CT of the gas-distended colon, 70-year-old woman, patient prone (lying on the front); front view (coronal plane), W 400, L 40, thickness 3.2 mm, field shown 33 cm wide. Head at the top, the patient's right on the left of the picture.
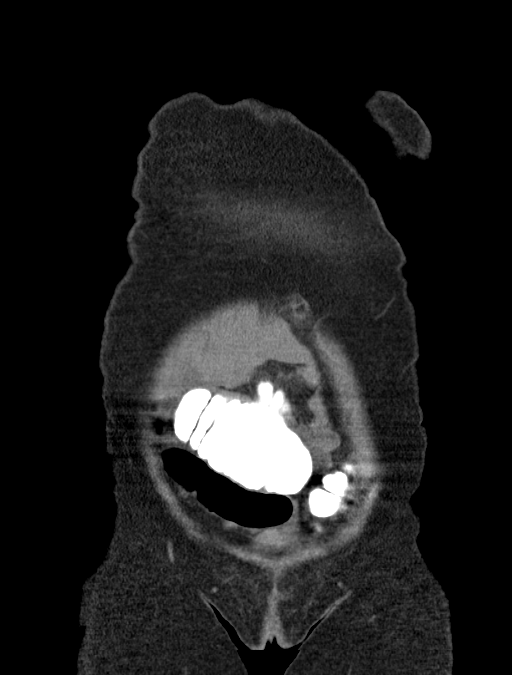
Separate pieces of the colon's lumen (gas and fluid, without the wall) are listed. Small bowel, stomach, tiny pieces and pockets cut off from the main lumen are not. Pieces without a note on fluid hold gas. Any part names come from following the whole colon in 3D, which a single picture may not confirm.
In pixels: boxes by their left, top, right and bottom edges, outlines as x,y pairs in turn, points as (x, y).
Colon lumen: 2 pieces.
Colonic loop, near the midline, at outline (263,385,279,396,276,414,299,438,310,458,309,475,294,492,243,485,212,465,176,432,178,407,189,392,204,390,227,401,262,404): 4.9 cm wide, filled with fluid, tagged (1040 HU). Colonic loop, on the patient's left, at outline (338,473,343,474,344,480,341,492,335,494,338,497,337,507,330,515,316,515,313,512,311,503,312,493,315,491,326,491,327,489,324,482,325,478,331,474): 1.6 cm wide, filled with fluid, contrast-tagged, about 1050 HU.